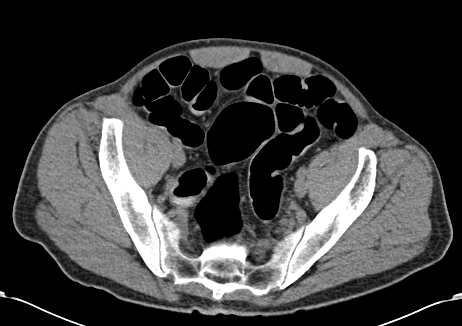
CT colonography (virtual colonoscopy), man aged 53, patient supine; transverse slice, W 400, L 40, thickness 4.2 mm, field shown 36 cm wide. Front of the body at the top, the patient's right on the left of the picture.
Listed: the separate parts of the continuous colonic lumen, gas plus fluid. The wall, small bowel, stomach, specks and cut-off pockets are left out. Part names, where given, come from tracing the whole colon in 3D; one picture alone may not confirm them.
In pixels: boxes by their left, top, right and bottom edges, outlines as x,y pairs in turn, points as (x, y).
Level: about 8 cm below the iliac crests. 5 separate pieces of colon lumen.
| Part | Side | Place | Width | Content |
| --- | --- | --- | --- | --- |
| rectosigmoid region | near the midline | (l=198, t=178, r=237, b=234) | 2.8 cm | no fluid |
| sigmoid colon | near the midline | (l=208, t=103, r=273, b=162) | 3.7 cm | no fluid |
| sigmoid colon | on the patient's left | outline (309,120,317,135,297,154,292,153,286,165,276,167,268,173,271,179,280,179,277,204,273,215,260,216,251,194,251,168,255,158,279,136,285,135,293,139,304,130) | 2.1 cm | gas only |
| sigmoid colon | on the patient's left | (l=277, t=105, r=301, b=129) | 1.6 cm | gas-filled, no fluid |
| sigmoid colon | on the patient's left | outline (328,101,331,101,335,108,339,105,345,105,350,110,355,119,354,128,350,134,342,136,338,133,337,129,340,124,337,120,332,119,328,122,325,122,321,119,319,111,321,107) | 1.3 cm | filled with gas |